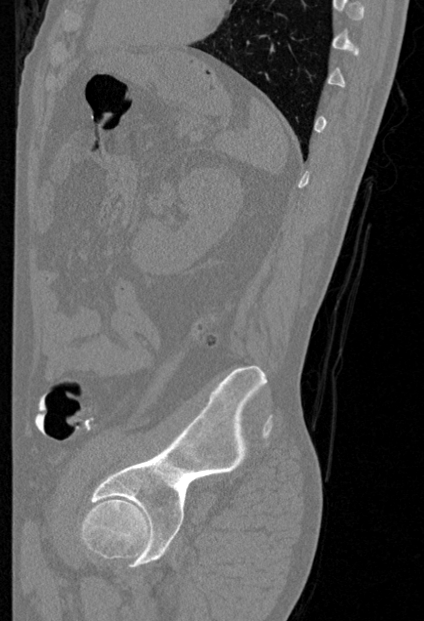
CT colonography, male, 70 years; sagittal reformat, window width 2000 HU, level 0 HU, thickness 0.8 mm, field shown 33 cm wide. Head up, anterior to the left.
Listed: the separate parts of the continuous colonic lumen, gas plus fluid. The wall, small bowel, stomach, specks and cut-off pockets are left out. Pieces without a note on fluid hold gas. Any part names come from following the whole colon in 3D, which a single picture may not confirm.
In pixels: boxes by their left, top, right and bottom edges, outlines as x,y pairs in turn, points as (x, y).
Patient prone (face down): fluid settles along the front wall.
The plane lies 6 cm left of the midline. Colon lumen: 2 pieces.
1. Sigmoid colon: outline (63,384,78,386,78,394,67,389,64,394,68,399,76,401,79,408,72,414,66,415,64,419,69,426,73,427,72,431,67,437,57,439,48,433,43,433,36,424,35,418,40,411,39,403,41,399,46,397,55,387); 2.2 cm wide; fluid fills about 15%, tagged bright, near 910 HU, up to 10 mm deep, fluid at (l=35, t=397, r=47, b=433).
2. Transverse colon: outline (96,75,108,75,124,84,126,88,123,99,130,101,129,107,120,115,118,122,110,128,103,127,115,114,111,111,104,111,101,113,100,118,95,121,94,111,86,98,87,84); 2.8 cm wide.